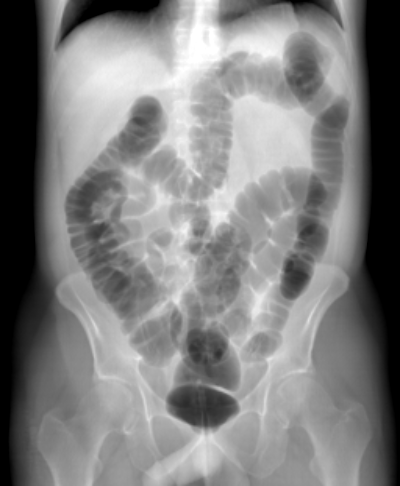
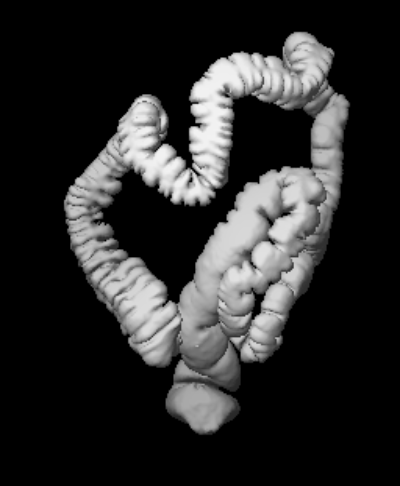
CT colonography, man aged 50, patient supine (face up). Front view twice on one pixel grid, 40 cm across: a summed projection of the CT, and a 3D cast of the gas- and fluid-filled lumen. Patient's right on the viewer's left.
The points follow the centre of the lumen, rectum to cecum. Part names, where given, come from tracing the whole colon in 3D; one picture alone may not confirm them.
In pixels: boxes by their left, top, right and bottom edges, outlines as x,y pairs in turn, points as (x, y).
Rectum: (211, 425), (211, 409), (193, 390), (202, 375).
Upper rectum or lowest sigmoid colon: (202, 375), (220, 362), (203, 345).
Sigmoid colon: (203, 345), (191, 316), (215, 292), (223, 257), (248, 228), (266, 199), (299, 183), (302, 210), (286, 244), (262, 275), (233, 292), (238, 321), (243, 333), (265, 347), (267, 328), (283, 297), (300, 267).
Junction of the sigmoid and descending colon: (300, 267), (296, 282), (295, 277), (303, 260).
Descending colon: (303, 260), (316, 242), (315, 222), (328, 191), (329, 151), (335, 119), (318, 99), (303, 72), (301, 68).
Splenic flexure: (301, 68), (310, 52), (308, 84), (301, 89).
Transverse colon: (301, 89), (270, 81), (234, 77), (212, 105), (212, 143), (212, 178), (179, 186), (151, 165), (137, 129).
Hepatic flexure: (137, 129), (146, 116), (139, 134).
Ascending colon: (139, 134), (113, 159), (88, 191), (81, 222), (98, 258), (120, 285).
Cecum-ascending junction: (120, 285), (137, 306).
Cecum: (137, 306), (154, 334).
Centerline length 198 cm. Lumen volume: 2,080 mL gas, 20 mL fluid. The lumen is widest in the sigmoid colon (4.3 cm). The splenic flexure is 21 cm and the hepatic flexure 14 cm above the iliac crests. The sigmoid colon loops up to 8 cm above the iliac crests.